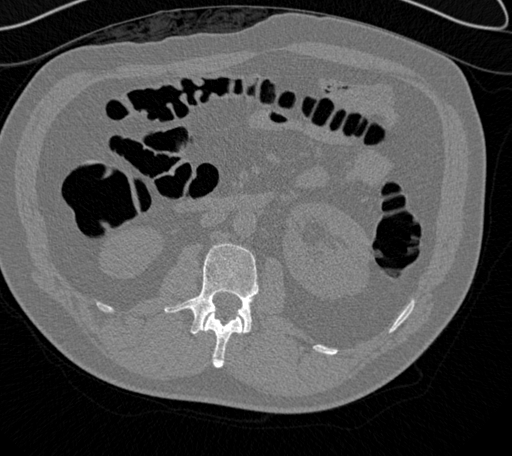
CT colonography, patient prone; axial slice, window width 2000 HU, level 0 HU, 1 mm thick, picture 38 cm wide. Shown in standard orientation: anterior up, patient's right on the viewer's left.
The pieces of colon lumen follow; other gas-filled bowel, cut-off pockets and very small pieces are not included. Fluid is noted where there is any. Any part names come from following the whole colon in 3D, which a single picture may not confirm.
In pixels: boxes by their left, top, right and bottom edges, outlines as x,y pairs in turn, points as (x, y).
The slice lies about 8 cm above the top of the iliac crests. The open lumen of the colon shows in 14 places.
| Part | Side | Place | Width |
| --- | --- | --- | --- |
| ascending colon near the right colic (hepatic) flexure | on the patient's right | (l=62, t=164, r=135, b=235) | 3.2 cm |
| transverse colon | on the patient's right | (l=106, t=101, r=127, b=119) | 1.2 cm |
| transverse colon | on the patient's right | outline (219,78,228,79,226,91,220,95,211,91,205,101,201,101,203,91,197,88,192,93,195,101,193,104,189,103,186,92,182,91,179,94,177,98,187,108,183,116,178,116,173,104,167,101,165,106,172,115,171,119,149,118,147,110,145,108,136,109,128,96,128,93,135,90,158,90,163,86,171,86,182,91,184,88,182,80,184,79,190,80,194,85,200,87,205,83,204,79,216,80) | 1.8 cm |
| ascending colon near the right colic (hepatic) flexure | on the patient's right | outline (135,180,140,181,144,185,149,195,150,203,145,210,142,210,141,208,141,203,136,188) | 0.8 cm |
| transverse colon | on the patient's left | (l=261, t=80, r=274, b=101) | 0.7 cm |
| transverse colon | on the patient's left | (l=279, t=92, r=293, b=107) | 1.0 cm |
| transverse colon | on the patient's left | (l=303, t=97, r=315, b=115) | 0.7 cm |
| transverse colon | on the patient's left | outline (322,99,329,100,333,106,329,111,330,113,324,122,319,125,315,123,312,119) | 1.0 cm |
| transverse colon | on the patient's left | (l=330, t=110, r=344, b=129) | 0.6 cm |
| transverse colon | on the patient's left | outline (352,114,358,114,360,116,356,126,357,127,360,126,364,120,366,120,366,124,359,135,356,135,353,132,349,135,346,134,343,130,348,119,348,116) | 0.9 cm |
| transverse colon | on the patient's left | (l=365, t=125, r=383, b=143) | 1.1 cm |
| descending colon | on the patient's left | (l=373, t=212, r=419, b=268) | 2.5 cm |
| descending colon | on the patient's left | (l=382, t=183, r=398, b=194) | 0.7 cm |
| descending colon | on the patient's left | (l=382, t=196, r=404, b=210) | 0.8 cm |